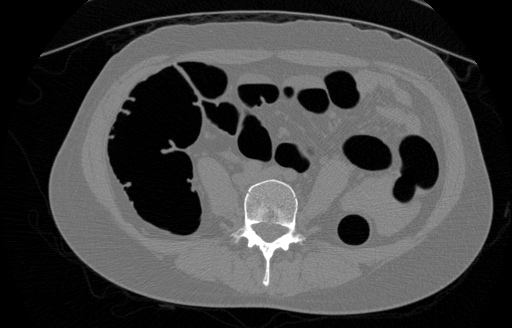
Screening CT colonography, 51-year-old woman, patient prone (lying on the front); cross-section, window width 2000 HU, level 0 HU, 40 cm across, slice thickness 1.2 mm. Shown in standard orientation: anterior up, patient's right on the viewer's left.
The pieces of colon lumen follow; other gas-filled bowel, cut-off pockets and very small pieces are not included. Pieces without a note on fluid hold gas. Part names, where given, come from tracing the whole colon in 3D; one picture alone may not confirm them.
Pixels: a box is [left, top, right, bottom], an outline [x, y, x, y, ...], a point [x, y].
Level: about 2 cm above the top of the iliac crests. 4 separate pieces of colon lumen.
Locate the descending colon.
On the patient's left, [338, 215, 368, 244], 2.3 cm wide.
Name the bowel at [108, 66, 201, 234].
Stretch from the ascending colon to the cecum, 4.6 cm wide.
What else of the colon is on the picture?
Cecum, on the patient's right, outline [185, 62, 202, 63, 221, 70, 226, 77, 226, 84, 222, 93, 215, 97, 207, 97, 203, 95, 184, 68, 178, 64], 2.3 cm wide.
Transverse colon, on the patient's left, [393, 136, 437, 201], 2.8 cm wide.